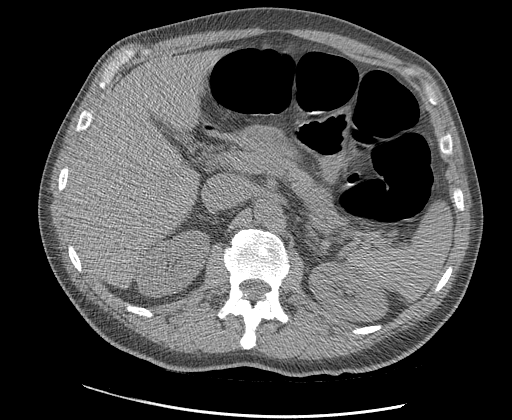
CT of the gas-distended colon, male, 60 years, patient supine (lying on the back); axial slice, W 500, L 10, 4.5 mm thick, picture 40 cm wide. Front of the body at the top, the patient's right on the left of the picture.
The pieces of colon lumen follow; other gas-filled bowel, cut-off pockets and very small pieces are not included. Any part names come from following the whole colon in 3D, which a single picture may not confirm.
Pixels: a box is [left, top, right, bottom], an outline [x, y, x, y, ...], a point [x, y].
The slice lies about 10 cm above the top of the iliac crests. 4 separate pieces of colon lumen.
1. Transverse colon, near the midline: [211, 49, 292, 113]; 4.8 cm wide; filled with gas.
2. Transverse colon, on the patient's left: [297, 53, 357, 109]; 4.0 cm wide; no fluid.
3. Descending colon near the left colic (splenic) flexure, on the patient's left: outline [410, 134, 419, 136, 429, 153, 432, 179, 422, 207, 410, 216, 390, 220, 350, 210, 345, 194, 365, 182, 381, 182, 384, 194, 388, 194, 391, 183, 385, 179, 385, 173, 375, 167, 375, 155, 386, 145]; 3.6 cm wide; no fluid.
4. Left colic (splenic) flexure running into the transverse colon, on the patient's left: [355, 72, 418, 136]; 4.1 cm wide; filled with gas.